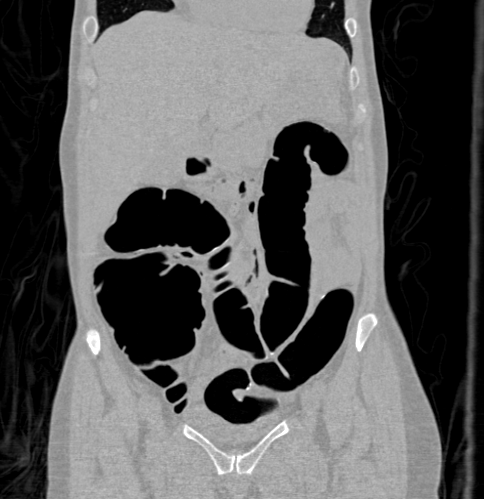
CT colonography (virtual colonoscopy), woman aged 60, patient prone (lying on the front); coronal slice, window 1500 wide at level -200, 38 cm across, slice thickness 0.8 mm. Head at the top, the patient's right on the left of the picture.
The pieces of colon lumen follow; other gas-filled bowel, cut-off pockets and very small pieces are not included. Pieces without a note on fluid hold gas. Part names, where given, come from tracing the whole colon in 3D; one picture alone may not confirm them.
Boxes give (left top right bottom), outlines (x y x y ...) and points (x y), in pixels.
7 separate pieces of colon lumen.
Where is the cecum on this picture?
On the patient's right, (94 253 204 364), 6.3 cm wide.
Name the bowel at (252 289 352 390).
Sigmoid colon near the descending colon, 3.1 cm wide.
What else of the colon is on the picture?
Transverse colon, on the patient's right, (105 188 229 253), 4.2 cm wide.
Sigmoid colon, near the midline, outline (233 369 243 370 248 379 245 387 235 387 230 391 238 402 242 402 247 397 272 405 247 422 232 422 211 410 205 401 205 391 209 384 218 376), 2.1 cm wide.
Transverse colon, near the midline, outline (225 248 229 248 225 262 218 267 211 267 210 259), 1.0 cm wide.
Transverse colon, near the midline, outline (233 288 237 289 246 300 246 303 239 307 241 309 248 307 251 310 254 331 264 355 261 358 256 357 254 351 231 343 221 332 214 312 214 301), 2.6 cm wide.
Transverse colon, on the patient's left, outline (302 122 334 134 347 158 340 171 329 174 311 158 311 145 307 143 303 148 310 169 301 226 310 258 307 302 296 327 272 350 261 332 269 287 274 281 299 285 269 272 258 207 265 195 268 161 280 159 273 154 276 138 284 128), 3.5 cm wide.